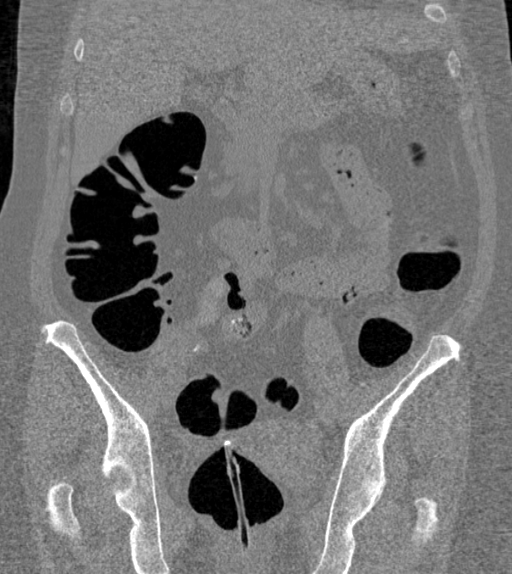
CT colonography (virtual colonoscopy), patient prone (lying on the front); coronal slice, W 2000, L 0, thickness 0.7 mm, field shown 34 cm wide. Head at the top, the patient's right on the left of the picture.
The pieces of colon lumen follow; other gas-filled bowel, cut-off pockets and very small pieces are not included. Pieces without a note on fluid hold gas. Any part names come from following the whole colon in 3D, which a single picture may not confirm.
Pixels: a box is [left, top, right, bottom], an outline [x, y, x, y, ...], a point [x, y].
Colon lumen: 11 pieces.
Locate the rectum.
Outline [222, 447, 225, 473, 231, 487, 237, 517, 236, 525, 232, 528, 221, 527, 211, 513, 195, 510, 189, 497, 192, 478, 202, 464], 2.8 cm wide; near the midline, outline [233, 452, 252, 463, 258, 469, 257, 471, 276, 487, 280, 494, 282, 500, 280, 510, 263, 522, 249, 523, 240, 478, 240, 462, 237, 461], 2.4 cm wide.
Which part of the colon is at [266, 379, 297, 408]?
Sigmoid colon, 1.2 cm wide.
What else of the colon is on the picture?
Ascending colon near the cecum, on the patient's right, [66, 166, 157, 301], 3.2 cm wide.
Cecum, on the patient's right, [92, 288, 162, 350], 3.5 cm wide.
Ascending colon near the hepatic flexure, on the patient's right, [108, 156, 143, 190], 0.7 cm wide.
Hepatic flexure, on the patient's right, outline [179, 112, 198, 118, 205, 137, 198, 167, 184, 164, 178, 169, 181, 174, 192, 177, 193, 182, 169, 185, 170, 191, 181, 191, 171, 198, 146, 181, 131, 150, 121, 153, 119, 149, 125, 136, 137, 127, 156, 118, 173, 124, 171, 115], 3.4 cm wide.
Sigmoid colon, on the patient's right, [176, 377, 220, 435], 2.4 cm wide.
Sigmoid colon, near the midline, [226, 392, 255, 428], 1.8 cm wide.
Descending colon, on the patient's left, [359, 319, 411, 366], 2.9 cm wide.
Transverse colon, on the patient's left, [398, 252, 459, 290], 2.5 cm wide.